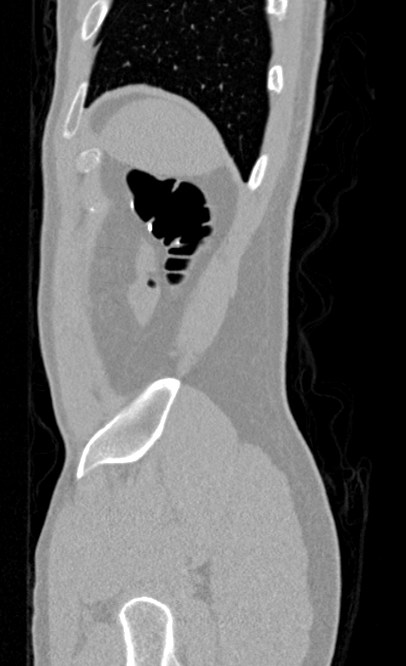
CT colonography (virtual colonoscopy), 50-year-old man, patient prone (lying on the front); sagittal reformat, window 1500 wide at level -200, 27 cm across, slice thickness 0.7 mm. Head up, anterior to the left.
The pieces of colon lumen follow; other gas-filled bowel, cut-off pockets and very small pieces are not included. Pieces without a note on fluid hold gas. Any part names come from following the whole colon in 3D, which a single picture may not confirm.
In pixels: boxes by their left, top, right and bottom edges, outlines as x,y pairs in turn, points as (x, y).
The plane lies 11 cm left of the midline. 2 separate pieces of colon lumen.
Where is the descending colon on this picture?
Descending colon running into the left colic (splenic) flexure, outline (132,170,142,171,159,181,175,180,171,192,181,182,187,182,201,192,202,206,207,208,209,218,200,225,210,230,199,239,190,254,170,253,171,248,186,244,180,241,182,237,176,236,165,244,164,236,157,237,152,232,155,216,147,220,140,217,127,180), 3.0 cm wide, gas, with bright residue at its wall; (l=166, t=259, r=186, b=269), 0.8 cm wide.